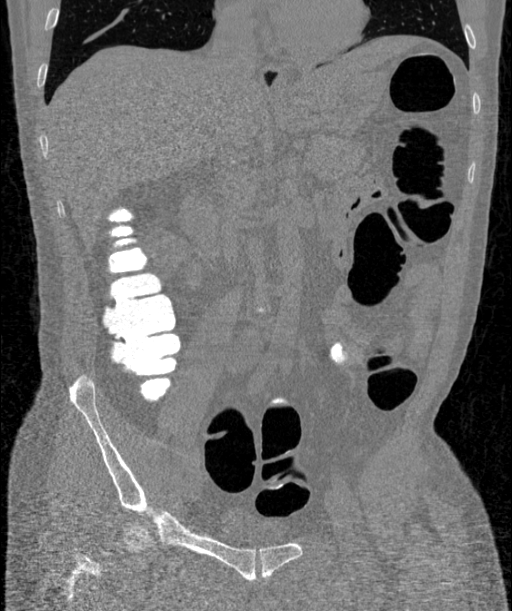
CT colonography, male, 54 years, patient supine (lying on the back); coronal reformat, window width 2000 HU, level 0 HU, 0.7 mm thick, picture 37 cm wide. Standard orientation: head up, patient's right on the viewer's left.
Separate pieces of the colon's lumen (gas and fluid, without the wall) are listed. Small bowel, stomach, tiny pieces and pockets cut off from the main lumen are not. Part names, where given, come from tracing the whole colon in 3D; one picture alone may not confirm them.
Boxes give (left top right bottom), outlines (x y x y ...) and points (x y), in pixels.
16 separate pieces of colon lumen.
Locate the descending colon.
On the patient's left, (348 213 404 304), 3.3 cm wide, gas only; on the patient's left, (388 208 403 235), 0.4 cm wide, filled with gas; on the patient's left, (393 128 442 198), 3.0 cm wide, gas only; on the patient's left, outline (407 200 415 203 419 209 427 209 445 201 452 205 452 212 448 214 450 222 446 232 431 242 419 237 406 223 398 206), 2.3 cm wide, no fluid.
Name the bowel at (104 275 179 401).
Stretch from the ascending colon to the cecum, 3.6 cm wide, fluid-filled, almost no gas, contrast-tagged, about 1220 HU.
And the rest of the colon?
Ascending colon near the hepatic flexure, on the patient's right, (108 208 132 222), 1.0 cm wide, filled with fluid, tagged (1430 HU).
Ascending colon, on the patient's right, (108 248 147 273), 1.7 cm wide, filled with fluid, tagged (1430 HU).
Ascending colon, on the patient's right, (110 226 136 246), 1.0 cm wide, fluid-filled, almost no gas, tagged (1480 HU).
Sigmoid colon, near the midline, (205 410 255 491), 3.3 cm wide, no fluid.
Sigmoid colon, near the midline, (256 483 309 515), 1.9 cm wide, gas, with bright residue at its wall.
Sigmoid colon, near the midline, (262 407 300 459), 2.8 cm wide, gas only.
Sigmoid colon, near the midline, outline (288 457 290 457 291 459 291 463 288 468 272 474 267 479 263 478 262 471 263 466 265 464 270 464 284 460), 0.8 cm wide, filled with gas.
Sigmoid colon, on the patient's left, (331 344 346 362), 0.9 cm wide, filled with fluid, contrast-tagged, about 1280 HU.
Sigmoid-descending junction, on the patient's left, (368 356 389 368), 0.7 cm wide, no fluid.
Sigmoid-descending junction, on the patient's left, (368 369 416 410), 2.5 cm wide, no fluid.
Left colic (splenic) flexure, on the patient's left, (390 56 454 110), 3.9 cm wide, no fluid.